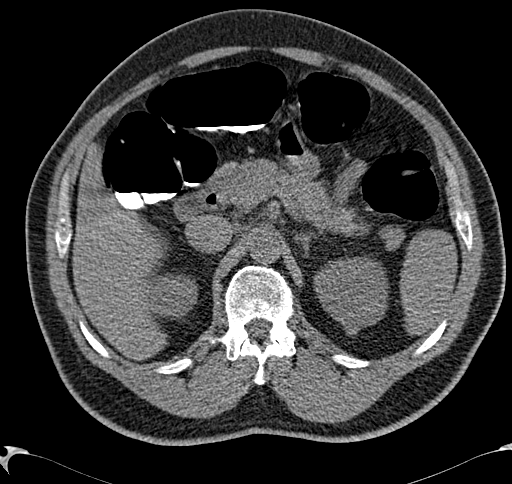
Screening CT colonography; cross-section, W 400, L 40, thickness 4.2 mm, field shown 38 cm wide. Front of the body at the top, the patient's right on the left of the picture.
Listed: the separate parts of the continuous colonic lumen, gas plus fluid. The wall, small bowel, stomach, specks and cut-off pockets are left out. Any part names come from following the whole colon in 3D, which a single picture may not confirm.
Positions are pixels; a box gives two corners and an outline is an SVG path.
Patient supine: fluid settles along the posterior wall.
Height: about 10 cm above the iliac crests. The open lumen of the colon shows in 6 places.
1. Loop of colon, on the patient's right: outline M134 113L157 118L172 134L181 131L209 146L215 159L210 173L196 185L186 184L183 163L173 152L170 159L179 179L174 194L154 202L144 201L135 208L124 205L115 193L105 159L113 135L120 145L128 143L118 129L124 118Z; 4.6 cm wide; fluid fills about 10%, contrast-tagged, about 1060 HU, up to 15 mm deep, fluid at x1=115 y1=189 x2=174 y2=208.
2. Loop of colon, on the patient's right: x1=149 y1=92 x2=158 y2=112; 0.6 cm wide; filled with gas.
3. Loop of colon, near the midline: x1=163 y1=63 x2=285 y2=131; 4.5 cm wide; 5% of it is fluid, tagged bright, near 890 HU, up to 7 mm deep, fluid at x1=216 y1=123 x2=264 y2=131.
4. Loop of colon, on the patient's left: x1=301 y1=74 x2=368 y2=142; 3.1 cm wide; gas-filled, no fluid.
5. Loop of colon, on the patient's left: x1=363 y1=156 x2=437 y2=218; 3.2 cm wide; gas only.
6. Loop of colon, on the patient's left: x1=406 y1=152 x2=427 y2=167; 1.1 cm wide; gas-filled, no fluid.
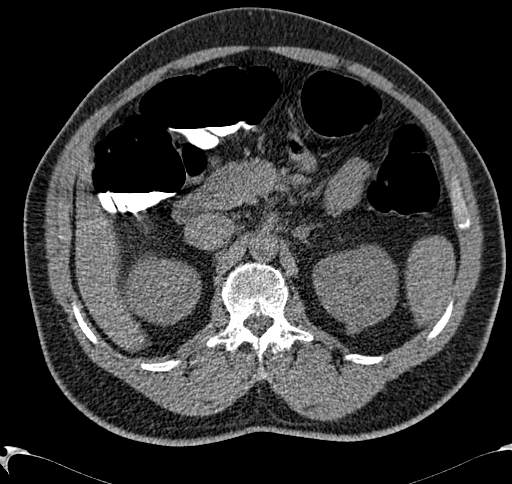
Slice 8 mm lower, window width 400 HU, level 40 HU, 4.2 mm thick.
6 separate pieces of colon lumen.
1. Loop of colon, on the patient's right: x1=95 y1=117 x2=184 y2=211; 4.8 cm wide; 20% of it is fluid, tagged (1050 HU), up to 18 mm deep, fluid at x1=102 y1=188 x2=173 y2=211.
2. Loop of colon, on the patient's right: outline M225 68H234L239 75L244 72L250 82L251 71L266 69L274 76L277 87L257 121L250 123L247 118V125L217 136L212 146L197 145L185 133L142 112L143 98L161 83L187 76L202 80L209 72Z; 4.5 cm wide; about 10% fluid, tagged bright, near 1030 HU, fluid at outline M237 119L245 120L247 125H241L233 131L217 136L216 143L209 147L197 145L185 133L176 130L178 128H194L209 125H228L232 124Z.
3. Loop of colon, on the patient's right: x1=184 y1=146 x2=202 y2=171; 1.3 cm wide; gas only.
4. Loop of colon, on the patient's left: x1=302 y1=72 x2=379 y2=134; 4.3 cm wide; gas only.
5. Loop of colon, on the patient's left: x1=370 y1=155 x2=438 y2=212; 3.4 cm wide; gas only.
6. Loop of colon, on the patient's left: x1=392 y1=127 x2=423 y2=151; 1.6 cm wide; gas only.
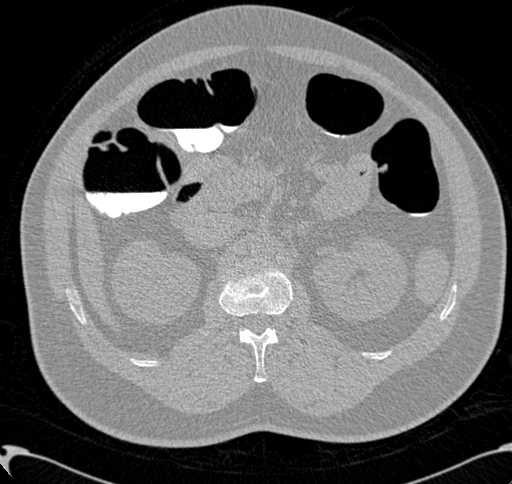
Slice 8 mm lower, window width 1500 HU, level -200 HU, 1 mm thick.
Colon lumen: 5 pieces.
1. Loop of colon, on the patient's right: x1=84 y1=128 x2=179 y2=216; 4.5 cm wide; 25% of it is fluid, contrast-tagged, about 1000 HU, up to 21 mm deep, fluid at x1=86 y1=189 x2=165 y2=216.
2. Loop of colon, on the patient's right: x1=93 y1=132 x2=110 y2=142; 0.7 cm wide; no fluid.
3. Loop of colon, on the patient's right: x1=138 y1=69 x2=254 y2=151; 4.1 cm wide; 20% of it is fluid, tagged bright, near 1040 HU, up to 22 mm deep, fluid at x1=166 y1=122 x2=236 y2=151.
4. Loop of colon, on the patient's left: x1=306 y1=74 x2=382 y2=133; 4.1 cm wide; gas-filled; some tagged residue lies along the wall.
5. Loop of colon, on the patient's left: x1=372 y1=119 x2=438 y2=212; 3.9 cm wide; gas, with bright residue at its wall.